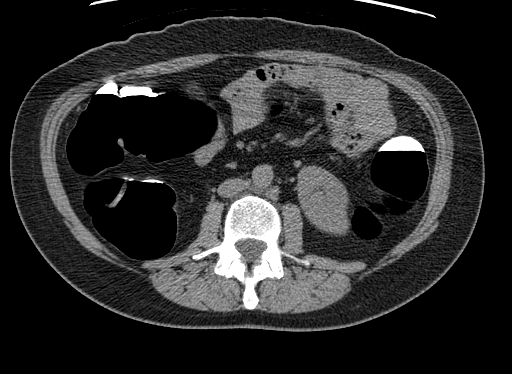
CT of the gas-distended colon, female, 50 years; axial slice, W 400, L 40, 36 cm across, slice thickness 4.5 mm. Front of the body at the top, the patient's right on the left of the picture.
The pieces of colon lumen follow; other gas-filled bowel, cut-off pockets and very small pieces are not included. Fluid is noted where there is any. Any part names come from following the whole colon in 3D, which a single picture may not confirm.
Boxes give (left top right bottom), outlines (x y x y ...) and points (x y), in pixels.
Position: prone (face down), as the fluid layers on the front side.
Level: about 7 cm above the iliac crests. The open lumen of the colon shows in 5 places.
| Part | Side | Place | Width | Content |
| --- | --- | --- | --- | --- |
| transverse colon | on the patient's right | outline (107 83 119 89 148 88 160 96 204 108 209 118 207 136 181 154 153 160 146 152 132 151 120 134 115 140 120 160 92 173 77 170 68 155 69 138 97 91) | 4.4 cm | fluid fills about 5%, contrast-tagged, about 1310 HU, up to 11 mm deep, fluid at (97 83 159 98) |
| cecum near the ascending colon | on the patient's right | outline (118 182 120 182 119 187 113 196 110 199 107 196 100 205 90 212 85 203 86 195 90 188 102 183 114 184) | 1.3 cm | gas |
| cecum-ascending junction | on the patient's right | (93 179 175 258) | 4.5 cm | under 5% fluid, tagged bright, near 430 HU, up to 4 mm deep, fluid at (140 179 159 183) |
| descending colon | on the patient's left | (356 211 376 234) | 1.3 cm | gas |
| descending colon | on the patient's left | (372 137 426 198) | 3.6 cm | 20% of it is fluid, contrast-tagged, about 1040 HU, up to 11 mm deep, fluid at (380 137 423 152) |